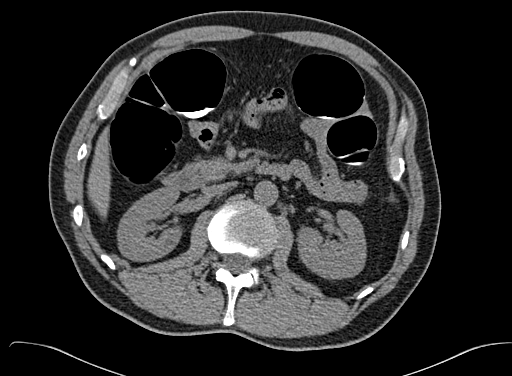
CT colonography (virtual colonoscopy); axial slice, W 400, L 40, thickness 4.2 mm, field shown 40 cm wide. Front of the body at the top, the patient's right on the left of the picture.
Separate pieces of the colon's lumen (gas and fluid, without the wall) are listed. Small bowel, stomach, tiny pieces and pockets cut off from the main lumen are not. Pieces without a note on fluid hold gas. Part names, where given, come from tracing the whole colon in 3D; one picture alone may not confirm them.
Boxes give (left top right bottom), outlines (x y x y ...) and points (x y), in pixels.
The fluid lies against the posterior wall of the bowel, so the patient is supine.
Height: about 10 cm above the iliac crests. 5 separate pieces of colon lumen.
1. Ascending colon near the right colic (hepatic) flexure, on the patient's right: (111 103 180 176); 4.2 cm wide.
2. Right colic (hepatic) flexure, on the patient's right: outline (144 76 147 76 155 92 161 99 161 104 158 105 151 101 130 94 136 83); 1.4 cm wide.
3. Transverse colon near the right colic (hepatic) flexure, on the patient's right: (151 50 224 117); 4.7 cm wide; fluid fills about 5%, tagged bright, near 1280 HU, fluid at (181 103 213 117).
4. Transverse colon, on the patient's left: (294 56 362 116); 4.6 cm wide; gas-filled; some tagged residue lies along the wall.
5. Descending colon, on the patient's left: (328 117 375 154); 2.4 cm wide.
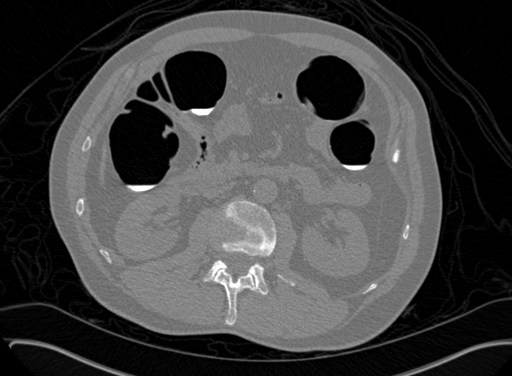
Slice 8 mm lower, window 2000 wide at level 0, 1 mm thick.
The open lumen of the colon shows in 6 places.
1. Ascending colon near the right colic (hepatic) flexure, on the patient's right: (110 100 178 191); 4.4 cm wide; fluid fills about 5%, tagged (1430 HU), up to 6 mm deep, fluid at (127 184 155 191).
2. Right colic (hepatic) flexure, on the patient's right: (137 81 157 100); 1.1 cm wide.
3. Transverse colon running into the right colic (hepatic) flexure, on the patient's right: (153 73 169 101); 0.6 cm wide.
4. Transverse colon near the right colic (hepatic) flexure, on the patient's right: (165 51 225 115); 4.4 cm wide; about 5% fluid, tagged bright, near 1540 HU, up to 7 mm deep, fluid at (185 107 212 115).
5. Transverse colon, on the patient's left: (297 56 363 119); 4.2 cm wide.
6. Descending colon, on the patient's left: (330 121 373 164); 3.2 cm wide; gas, with bright residue at its wall.
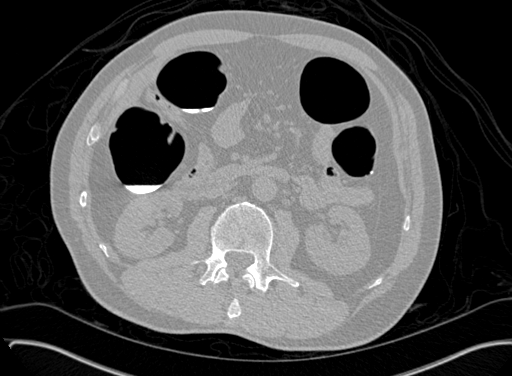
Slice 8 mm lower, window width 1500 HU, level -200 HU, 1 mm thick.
Colon lumen: 4 pieces.
1. Ascending colon near the right colic (hepatic) flexure, on the patient's right: (109 108 184 193); 4.6 cm wide; fluid fills about 5%, tagged (1920 HU), up to 8 mm deep, fluid at (125 184 160 193).
2. Transverse colon near the right colic (hepatic) flexure, on the patient's right: (157 52 225 113); 4.4 cm wide; 5% of it is fluid, tagged bright, near 890 HU, up to 5 mm deep, fluid at (182 107 212 113).
3. Transverse colon, on the patient's left: (300 57 369 123); 4.9 cm wide.
4. Descending colon, on the patient's left: (332 127 375 176); 3.2 cm wide.